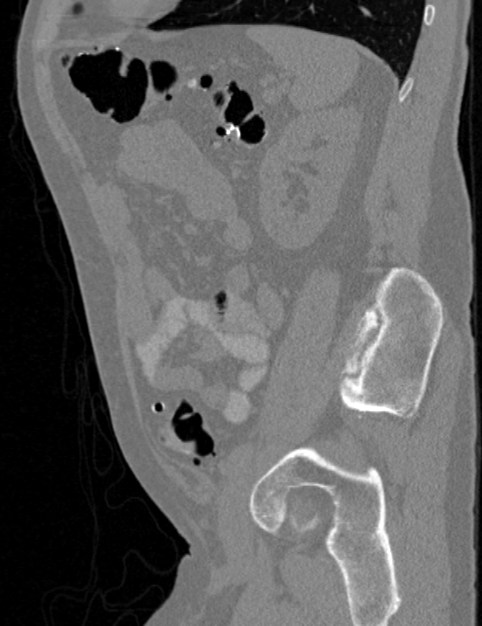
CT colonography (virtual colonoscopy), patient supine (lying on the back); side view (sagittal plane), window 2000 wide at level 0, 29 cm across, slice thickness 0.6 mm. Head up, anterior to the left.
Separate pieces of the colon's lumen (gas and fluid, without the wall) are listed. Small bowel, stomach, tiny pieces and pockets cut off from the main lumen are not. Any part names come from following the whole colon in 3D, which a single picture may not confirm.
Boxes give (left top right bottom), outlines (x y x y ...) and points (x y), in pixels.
The plane lies 7 cm left of the midline. 4 separate pieces of colon lumen.
| Part | Place | Width | Content |
| --- | --- | --- | --- |
| splenic flexure running into the transverse colon | (70 50 146 121) | 2.4 cm | gas-filled, no fluid |
| splenic flexure | (151 61 174 90) | 1.3 cm | gas-filled, no fluid |
| sigmoid colon | outline (182 403 186 403 190 406 191 412 184 412 178 419 187 420 197 413 201 420 200 427 212 441 211 452 214 455 211 452 206 453 205 455 200 455 197 452 197 441 194 438 182 440 179 437 175 430 173 418) | 1.2 cm | gas only |
| descending colon running into the splenic flexure | outline (231 83 234 83 239 91 246 92 252 107 251 110 245 114 239 125 242 126 254 116 259 117 263 122 263 128 261 130 263 134 255 143 241 138 240 126 234 125 232 121 227 121 225 112 234 93 229 88) | 1.3 cm | gas-filled; some tagged residue lies along the wall |